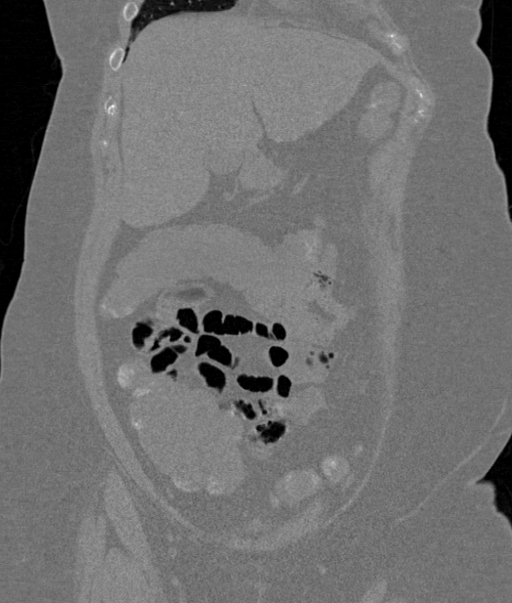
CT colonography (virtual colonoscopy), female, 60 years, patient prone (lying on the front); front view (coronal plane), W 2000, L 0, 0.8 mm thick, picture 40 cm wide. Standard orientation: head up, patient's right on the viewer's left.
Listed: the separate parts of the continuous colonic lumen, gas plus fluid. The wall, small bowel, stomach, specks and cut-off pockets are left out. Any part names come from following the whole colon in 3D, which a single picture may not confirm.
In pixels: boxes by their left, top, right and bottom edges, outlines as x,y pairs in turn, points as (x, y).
Colon lumen: 6 pieces.
1. Transverse colon, across the midline: outline (212,226,225,226,244,236,253,236,274,251,284,247,287,236,312,232,320,241,321,253,316,257,319,270,307,271,310,278,306,286,270,291,239,287,211,272,187,274,176,282,159,286,157,294,135,302,128,313,114,316,106,312,102,305,115,289,116,279,122,276,121,262,136,252,150,233); 4.1 cm wide; fluid-filled, almost no gas, untagged (40 HU).
2. Ascending colon, on the patient's right: outline (132,361,142,361,146,365,149,373,161,373,168,376,154,380,157,384,161,385,159,386,160,395,157,399,149,401,146,395,134,395,129,388,119,384,116,376,118,369,121,365); 2.2 cm wide; fluid-filled, almost no gas, near 110 HU.
3. Cecum near the ascending colon, on the patient's right: (l=157, t=412, r=234, b=493); 3.8 cm wide; filled with fluid, not tagged, about 50 HU.
4. Sigmoid colon, on the patient's left: outline (331,457,357,459,353,461,352,477,345,483,330,485,319,496,299,503,274,504,270,501,272,494,282,488,287,475,302,470,319,470,320,464); 2.4 cm wide; fluid-filled, almost no gas, not tagged, about 70 HU.
5. Sigmoid colon, on the patient's left: (l=351, t=445, r=365, b=455); 0.7 cm wide; fluid-filled, almost no gas, untagged (40 HU).
6. Left colic (splenic) flexure, on the patient's left: (l=359, t=83, r=401, b=135); 2.4 cm wide; fluid-filled, almost no gas, untagged (50 HU).